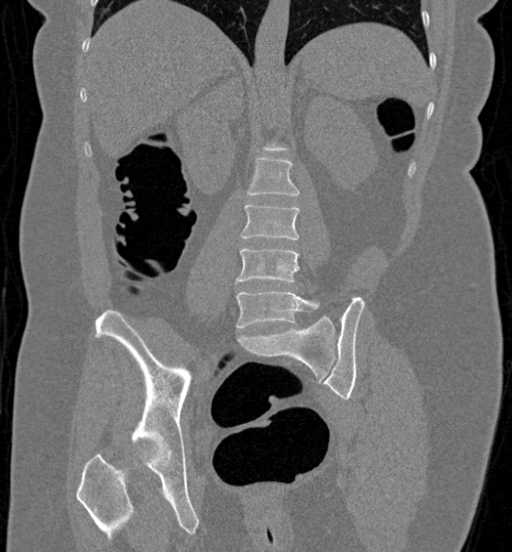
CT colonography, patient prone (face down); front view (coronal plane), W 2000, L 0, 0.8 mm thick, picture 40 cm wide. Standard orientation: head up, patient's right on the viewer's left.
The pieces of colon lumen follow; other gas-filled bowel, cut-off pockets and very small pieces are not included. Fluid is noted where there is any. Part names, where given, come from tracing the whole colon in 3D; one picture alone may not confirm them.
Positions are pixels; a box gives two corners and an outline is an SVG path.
The open lumen of the colon shows in 5 places.
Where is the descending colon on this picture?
On the patient's left, x1=378 y1=98 x2=414 y2=135, 2.5 cm wide; on the patient's left, x1=393 y1=133 x2=413 y2=151, 1.1 cm wide.
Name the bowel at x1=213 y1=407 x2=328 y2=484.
Rectum, 4.8 cm wide.
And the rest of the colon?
Stretch from the right colic (hepatic) flexure to the cecum-ascending junction, on the patient's right, x1=116 y1=144 x2=195 y2=277, 4.2 cm wide.
Sigmoid colon, across the midline, outline M247 363L281 368L299 381L301 389L281 397L270 394L267 397L269 408L258 417L232 426H221L212 415L214 396L225 380Z, 3.8 cm wide.